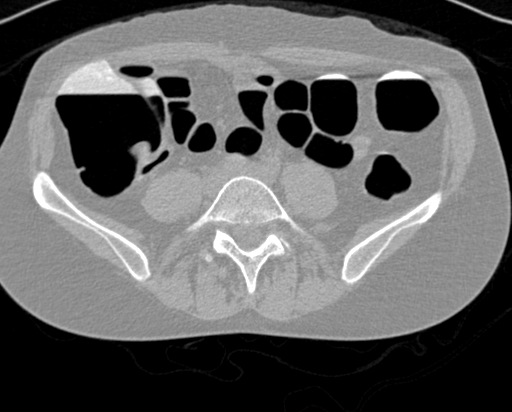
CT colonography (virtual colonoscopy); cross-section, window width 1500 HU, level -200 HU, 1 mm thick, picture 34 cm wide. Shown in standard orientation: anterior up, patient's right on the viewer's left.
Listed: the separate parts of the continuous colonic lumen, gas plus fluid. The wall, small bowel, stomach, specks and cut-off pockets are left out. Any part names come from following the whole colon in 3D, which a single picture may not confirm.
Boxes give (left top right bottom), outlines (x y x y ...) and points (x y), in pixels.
Position: prone (face down), as the fluid layers on the front side.
Level: about 1 cm below the top of the iliac crests. Colon lumen: 4 pieces.
1. Ascending colon near the cecum, on the patient's right: (56 61 163 196); 5.4 cm wide; 25% of it is fluid, tagged bright, near 320 HU, up to 24 mm deep, fluid at (57 61 160 97).
2. Transverse colon, on the patient's left: (311 74 356 135); 3.0 cm wide; about 5% fluid, contrast-tagged, about 710 HU, up to 5 mm deep, fluid at (325 74 346 80).
3. Sigmoid-descending junction, on the patient's left: (366 155 410 198); 2.2 cm wide; no fluid.
4. Transverse colon, on the patient's left: (376 71 438 130); 3.7 cm wide; about 10% fluid, tagged (810 HU), up to 7 mm deep, fluid at (380 71 421 81).